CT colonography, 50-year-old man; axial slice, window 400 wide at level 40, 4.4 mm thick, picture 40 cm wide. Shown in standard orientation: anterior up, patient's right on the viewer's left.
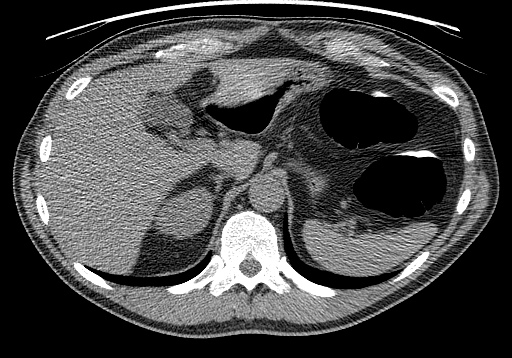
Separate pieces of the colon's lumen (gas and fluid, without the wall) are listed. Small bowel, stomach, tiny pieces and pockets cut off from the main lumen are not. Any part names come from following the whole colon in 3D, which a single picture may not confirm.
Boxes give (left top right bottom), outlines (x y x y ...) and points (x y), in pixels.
The fluid lies against the anterior wall of the bowel, so the patient is prone (face down).
The slice lies about 18 cm above the top of the iliac crests. Colon lumen: 2 pieces.
1. Transverse colon, on the patient's left: (323 89 413 147); 3.7 cm wide; under 5% fluid, tagged (310 HU), up to 5 mm deep, fluid at (377 93 386 98).
2. Splenic flexure, on the patient's left: (354 151 442 215); 4.2 cm wide; 5% of it is fluid, contrast-tagged, about 510 HU, up to 6 mm deep, fluid at (398 151 435 158).